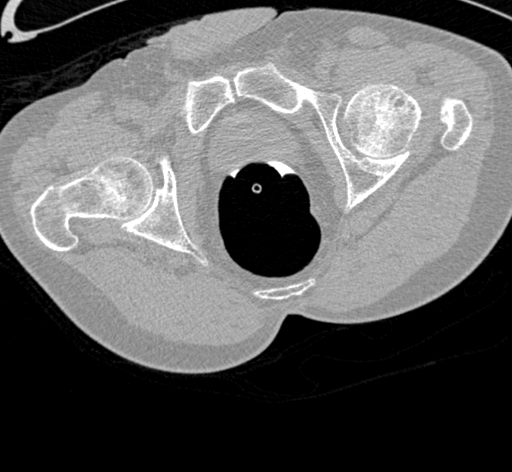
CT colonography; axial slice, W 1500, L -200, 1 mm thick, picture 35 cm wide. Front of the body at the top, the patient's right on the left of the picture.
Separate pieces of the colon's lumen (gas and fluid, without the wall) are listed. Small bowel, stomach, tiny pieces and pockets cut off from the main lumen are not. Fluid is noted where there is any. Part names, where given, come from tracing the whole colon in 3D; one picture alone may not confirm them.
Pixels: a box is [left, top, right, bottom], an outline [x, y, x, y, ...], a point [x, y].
Position: prone (lying on the front), as the fluid layers on the front side.
The slice lies about 16 cm below the iliac crests. Colon lumen: one piece.
1. Rectum, near the midline: [219, 161, 320, 276]; 6.2 cm wide; a little fluid, tagged (880 HU), up to 12 mm deep, fluid at [268, 161, 296, 177].
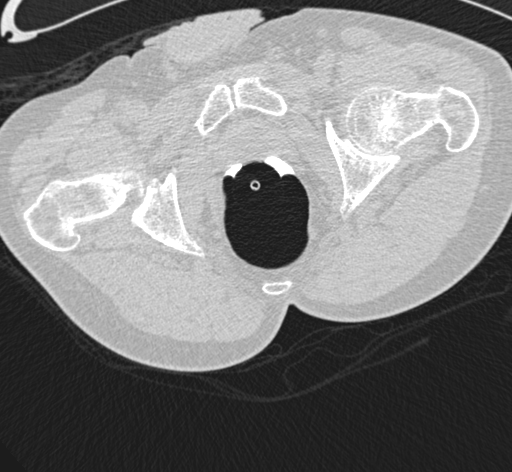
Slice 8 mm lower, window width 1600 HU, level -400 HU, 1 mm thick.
One piece of colon lumen.
1. Rectum, near the midline: [224, 155, 307, 267]; 5.6 cm wide; about 5% fluid, contrast-tagged, about 970 HU, up to 16 mm deep, fluid at [264, 155, 296, 177] and [224, 166, 233, 177].
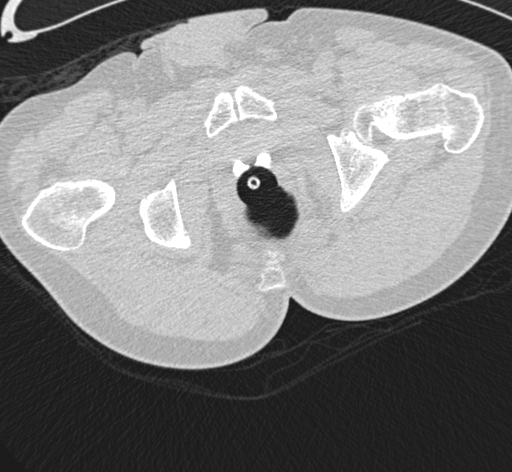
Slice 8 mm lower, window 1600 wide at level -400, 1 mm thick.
The open lumen of the colon shows in one place.
1. Rectum, near the midline: outline [261, 153, 270, 157, 271, 167, 268, 167, 267, 171, 274, 176, 276, 186, 293, 202, 291, 204, 294, 206, 296, 218, 285, 235, 272, 235, 274, 233, 268, 229, 269, 226, 250, 219, 251, 211, 238, 193, 239, 179, 252, 167, 255, 168]; 2.7 cm wide; about 10% fluid, tagged bright, near 1390 HU, up to 12 mm deep, fluid at [255, 153, 271, 169].